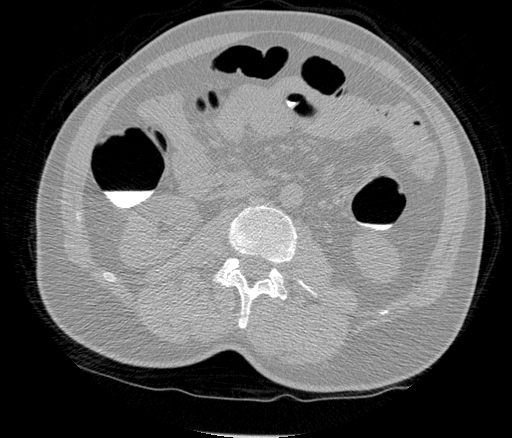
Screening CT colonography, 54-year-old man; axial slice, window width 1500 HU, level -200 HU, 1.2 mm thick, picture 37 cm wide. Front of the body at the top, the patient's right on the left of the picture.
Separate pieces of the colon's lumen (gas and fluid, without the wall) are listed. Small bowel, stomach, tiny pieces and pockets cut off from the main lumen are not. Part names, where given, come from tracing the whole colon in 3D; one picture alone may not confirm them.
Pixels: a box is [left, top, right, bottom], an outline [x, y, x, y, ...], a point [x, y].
The fluid lies against the back wall of the bowel, so the patient is supine (face up).
Height: about 5 cm above the iliac crests. Colon lumen: 4 pieces.
Ascending colon, on the patient's right, at [91, 128, 163, 207]: 4.7 cm wide, fluid fills about 15%, tagged bright, near 1600 HU, up to 14 mm deep, fluid at [105, 189, 152, 207]. Transverse colon, on the patient's left, at [288, 94, 311, 114]: 0.8 cm wide, a trace of fluid. Transverse colon, on the patient's left, at [302, 57, 344, 94]: 2.1 cm wide, no fluid. Descending colon, on the patient's left, at [352, 177, 405, 226]: 3.2 cm wide, gas-filled; some tagged residue lies along the wall.